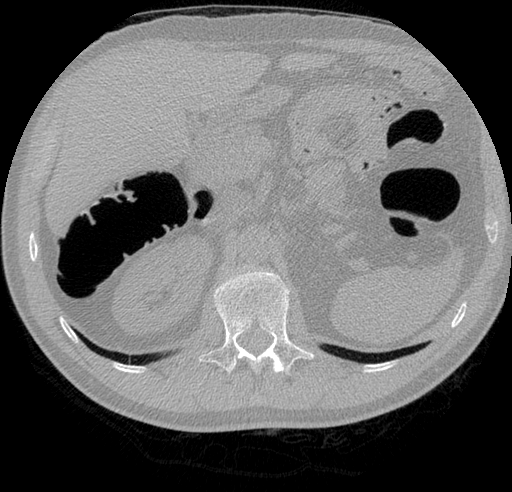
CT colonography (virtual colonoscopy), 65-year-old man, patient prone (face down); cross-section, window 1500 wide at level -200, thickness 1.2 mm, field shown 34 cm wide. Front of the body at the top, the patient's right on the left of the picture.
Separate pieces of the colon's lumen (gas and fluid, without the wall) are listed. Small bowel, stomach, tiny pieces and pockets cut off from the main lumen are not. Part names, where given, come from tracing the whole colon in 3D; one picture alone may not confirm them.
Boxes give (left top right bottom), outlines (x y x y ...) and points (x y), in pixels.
Level: about 11 cm above the iliac crests. 4 separate pieces of colon lumen.
| Part | Side | Place | Width | Content |
| --- | --- | --- | --- | --- |
| transverse colon running into the right colic (hepatic) flexure | on the patient's right | outline (155 173 170 174 177 181 186 205 184 222 173 223 172 227 162 223 162 235 152 236 151 241 147 239 130 254 123 251 123 259 92 287 93 291 79 297 69 295 57 278 64 277 59 268 60 240 66 238 78 217 85 215 89 224 95 225 91 208 100 200 122 203 118 197 122 196 134 203 138 197 133 196 133 189 124 189 124 181) | 3.7 cm | filled with gas |
| descending colon | on the patient's left | (381 169 459 219) | 3.1 cm | gas-filled, no fluid |
| transverse colon | on the patient's left | (388 111 442 145) | 1.9 cm | no fluid |
| descending colon | on the patient's left | (391 218 415 235) | 0.9 cm | filled with gas |
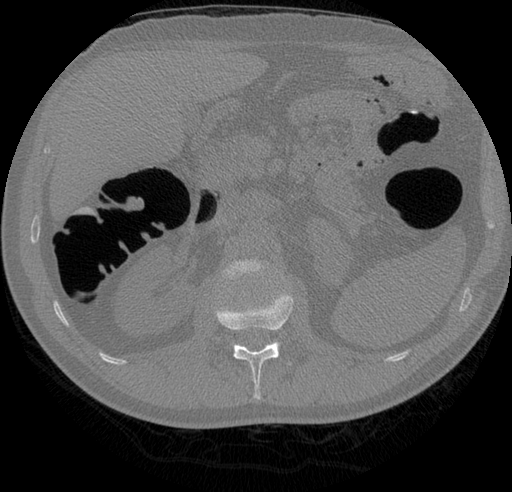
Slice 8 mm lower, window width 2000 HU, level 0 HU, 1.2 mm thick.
The open lumen of the colon shows in 3 places.
| Part | Side | Place | Width | Content |
| --- | --- | --- | --- | --- |
| transverse colon running into the right colic (hepatic) flexure | on the patient's right | outline (154 168 170 173 185 188 189 205 184 220 173 228 152 220 150 225 161 234 151 236 141 230 139 234 145 243 133 251 118 239 119 248 126 254 124 260 116 267 110 262 109 272 99 261 97 269 104 276 96 286 88 291 74 288 72 294 67 293 61 280 55 235 71 233 64 226 73 216 94 217 101 225 104 219 98 209 120 209 126 213 143 210 145 200 140 195 128 194 121 202 102 188 109 181) | 2.9 cm | filled with gas |
| transverse colon | on the patient's left | outline (403 113 411 114 416 118 419 114 423 114 426 118 435 121 437 120 436 118 438 121 437 130 426 141 408 140 401 143 389 154 386 154 378 142 379 134 385 125 387 124 391 127 393 123 400 119) | 1.6 cm | no fluid |
| descending colon | on the patient's left | (386 168 461 228) | 3.7 cm | gas only |
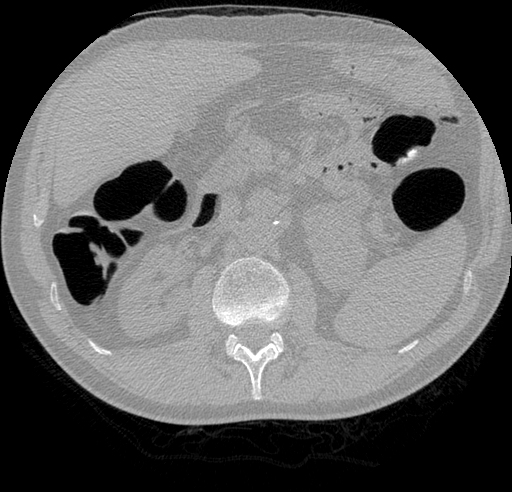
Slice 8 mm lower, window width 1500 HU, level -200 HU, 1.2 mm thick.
5 separate pieces of colon lumen.
| Part | Side | Place | Width | Content |
| --- | --- | --- | --- | --- |
| right colic (hepatic) flexure | on the patient's right | outline (83 216 92 217 99 227 106 227 124 245 122 253 115 255 107 251 102 243 100 247 92 240 88 242 93 262 101 268 101 279 106 283 103 285 106 287 102 288 104 290 90 299 88 304 79 302 72 295 53 246 57 234 84 232 83 226 70 225 71 219) | 2.4 cm | gas only |
| transverse colon near the right colic (hepatic) flexure | on the patient's right | (94 161 185 220) | 2.6 cm | filled with gas |
| right colic (hepatic) flexure | on the patient's right | (121 230 140 244) | 0.7 cm | gas-filled, no fluid |
| transverse colon | on the patient's left | outline (401 115 412 119 417 116 425 118 433 124 433 132 426 145 415 142 404 150 404 154 400 153 394 161 388 162 375 154 373 140 377 131 385 124 383 122 392 116) | 2.2 cm | no fluid |
| descending colon | on the patient's left | (393 169 463 230) | 3.6 cm | gas only |